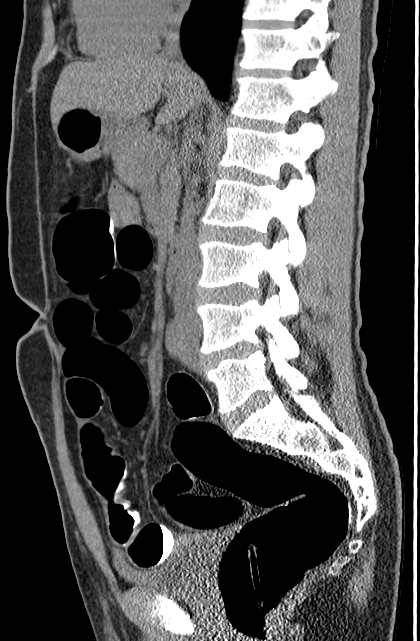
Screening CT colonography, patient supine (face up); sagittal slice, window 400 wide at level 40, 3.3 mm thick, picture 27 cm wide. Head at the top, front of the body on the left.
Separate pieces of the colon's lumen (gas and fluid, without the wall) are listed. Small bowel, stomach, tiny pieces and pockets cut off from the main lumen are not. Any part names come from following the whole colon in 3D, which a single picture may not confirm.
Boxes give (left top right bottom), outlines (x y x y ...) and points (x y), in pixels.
The plane lies 1 cm right of the midline. The open lumen of the colon shows in 4 places.
Transverse colon at (54 211 113 277): 3.8 cm wide, a little fluid, tagged bright, near 460 HU, up to 5 mm deep, fluid at (107 221 113 233). Transverse colon at (73 282 93 291): 0.6 cm wide, filled with gas. Sigmoid colon at (173 498 239 526): 1.8 cm wide, gas only. Stretch from the rectum to the sigmoid colon at outline (183 425 211 425 244 452 288 463 309 476 326 480 350 506 351 526 336 546 327 557 304 569 300 579 267 611 259 547 247 540 244 552 254 612 258 610 263 619 262 636 248 633 231 622 220 580 222 560 248 523 310 494 303 490 281 502 263 505 207 481 184 464 175 451 177 431): 4.2 cm wide, a little fluid, up to 4 mm deep, fluid at (346 504 351 528).